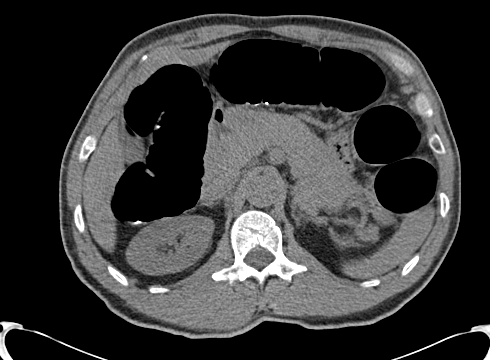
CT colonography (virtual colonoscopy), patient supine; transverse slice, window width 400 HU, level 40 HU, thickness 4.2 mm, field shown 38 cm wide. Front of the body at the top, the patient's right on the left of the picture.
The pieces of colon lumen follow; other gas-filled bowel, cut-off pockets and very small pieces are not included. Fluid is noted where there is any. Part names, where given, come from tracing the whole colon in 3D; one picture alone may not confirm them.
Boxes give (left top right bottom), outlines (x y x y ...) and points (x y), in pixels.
Level: about 12 cm above the top of the iliac crests. 4 separate pieces of colon lumen.
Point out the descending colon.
On the patient's left, (376 160 434 210), 3.7 cm wide.
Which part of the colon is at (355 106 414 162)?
Transverse colon near the left colic (splenic) flexure, 4.2 cm wide.
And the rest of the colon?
Stretch from the transverse colon to the ascending colon, on the patient's right, outline (171 66 193 71 210 101 198 196 193 205 176 214 132 223 135 219 129 218 116 188 125 173 137 165 150 178 164 178 149 167 148 157 152 146 163 144 155 140 156 132 164 128 161 123 169 110 158 111 149 129 141 133 128 123 125 111 129 107 135 112 131 99 135 89), 3.6 cm wide, under 5% fluid, up to 4 mm deep, fluid at (133 219 145 223).
Transverse colon, on the patient's left, (215 41 382 110), 4.6 cm wide.